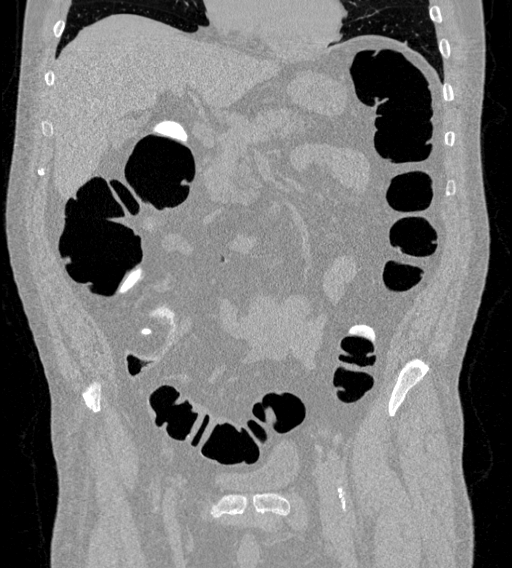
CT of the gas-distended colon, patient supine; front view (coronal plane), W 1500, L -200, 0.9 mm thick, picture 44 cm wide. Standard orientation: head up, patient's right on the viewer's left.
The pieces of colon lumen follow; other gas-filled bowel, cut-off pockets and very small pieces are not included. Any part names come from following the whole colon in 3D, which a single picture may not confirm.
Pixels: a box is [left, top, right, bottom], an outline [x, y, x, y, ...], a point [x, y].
Colon lumen: 15 pieces.
Loop of colon, on the patient's right, at outline [94, 178, 106, 183, 123, 213, 105, 219, 123, 225, 140, 238, 140, 261, 125, 270, 109, 295, 92, 291, 94, 284, 89, 280, 81, 282, 70, 276, 66, 265, 72, 263, 71, 257, 62, 256, 59, 249, 67, 224, 66, 204, 70, 198, 76, 201, 79, 189]: 5.2 cm wide, gas, with bright residue at its wall. Loop of colon, on the patient's right, at outline [112, 181, 117, 181, 118, 183, 121, 183, 129, 192, 138, 205, 136, 212, 133, 214, 127, 208, 111, 184, 110, 182]: 0.9 cm wide, filled with gas. Loop of colon, on the patient's right, at [125, 135, 194, 209]: 4.8 cm wide, filled with gas. Loop of colon, on the patient's right, at outline [164, 385, 172, 387, 178, 393, 171, 404, 173, 406, 187, 402, 191, 406, 190, 411, 196, 413, 195, 419, 183, 439, 176, 439, 169, 434, 167, 421, 160, 425, 156, 423, 157, 413, 151, 405, 150, 399, 154, 392]: 2.2 cm wide, no fluid. Loop of colon, on the patient's right, at outline [164, 120, 173, 120, 177, 122, 184, 129, 187, 135, 187, 139, 184, 141, 154, 131, 153, 128, 159, 122]: 1.4 cm wide, fluid-filled, almost no gas, contrast-tagged, about 920 HU. Loop of colon, on the patient's right, at [192, 415, 208, 445]: 0.4 cm wide, no fluid. Loop of colon, on the patient's right, at [202, 424, 258, 463]: 3.0 cm wide, no fluid. Loop of colon, near the midline, at [248, 421, 265, 439]: 0.8 cm wide, filled with gas. Loop of colon, near the midline, at outline [285, 393, 300, 400, 304, 408, 304, 416, 298, 424, 286, 431, 280, 432, 274, 427, 278, 420, 270, 405, 263, 408, 263, 421, 254, 414, 253, 409, 255, 404, 262, 403, 266, 395, 275, 394, 282, 396]: 2.5 cm wide, filled with gas. Loop of colon, on the patient's left, at [334, 368, 372, 401]: 2.0 cm wide, filled with gas. Loop of colon, on the patient's left, at [339, 337, 374, 365]: 1.7 cm wide, gas-filled; some tagged residue lies along the wall. Loop of colon, on the patient's left, at [350, 49, 431, 162]: 4.3 cm wide, filled with gas. Loop of colon, on the patient's left, at [383, 261, 421, 290]: 2.2 cm wide, filled with gas. Loop of colon, on the patient's left, at [386, 172, 432, 210]: 3.2 cm wide, gas-filled, no fluid. Loop of colon, on the patient's left, at [390, 217, 436, 255]: 3.0 cm wide, no fluid.